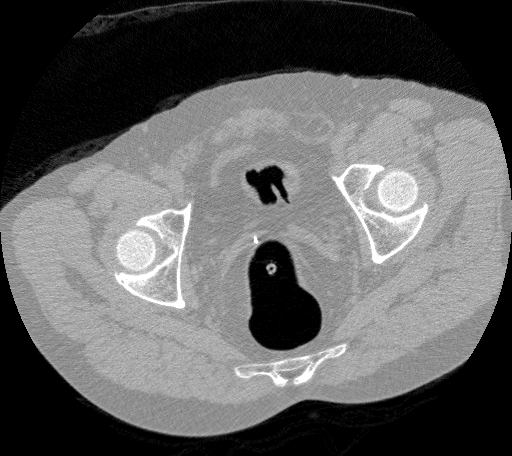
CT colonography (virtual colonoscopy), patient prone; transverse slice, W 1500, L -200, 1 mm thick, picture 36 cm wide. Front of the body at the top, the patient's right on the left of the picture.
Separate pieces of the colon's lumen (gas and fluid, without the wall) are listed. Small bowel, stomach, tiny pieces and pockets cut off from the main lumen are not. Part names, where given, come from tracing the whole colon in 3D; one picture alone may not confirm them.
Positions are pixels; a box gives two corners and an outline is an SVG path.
Level: about 12 cm below the iliac crests. The open lumen of the colon shows in 2 places.
Sigmoid colon, near the midline, at outline M274 166L282 172L280 181L286 196L283 197L280 190L271 182L269 187L275 196V199L267 203L261 200L259 192L256 188L257 187L250 184L247 180L246 174L253 170L258 174L264 169Z: 1.2 cm wide, gas only. Rectum, near the midline, at x1=249 y1=242 x2=320 y2=349: 4.5 cm wide, gas-filled, no fluid.
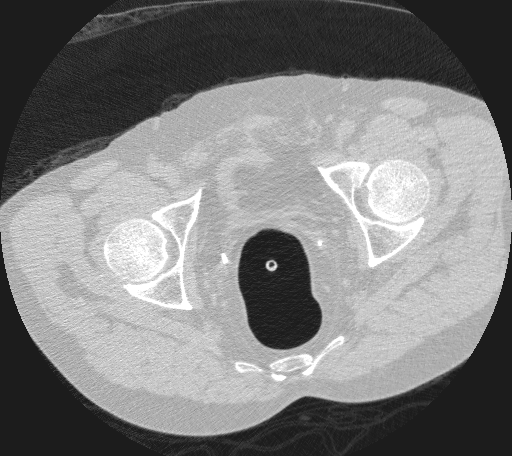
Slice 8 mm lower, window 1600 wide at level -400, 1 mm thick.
The open lumen of the colon shows in one place.
Rectum at x1=239 y1=229 x2=320 y2=348: 4.9 cm wide, gas only.
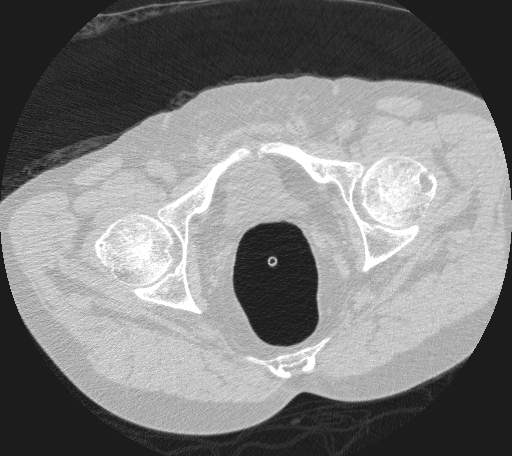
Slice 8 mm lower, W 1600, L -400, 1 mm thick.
One piece of colon lumen.
Rectum at x1=233 y1=223 x2=317 y2=345: 5.8 cm wide, no fluid.